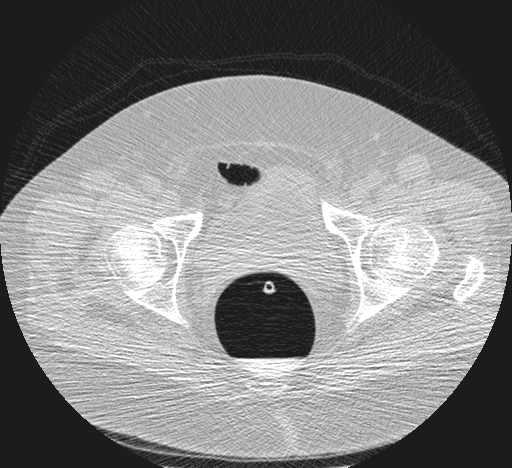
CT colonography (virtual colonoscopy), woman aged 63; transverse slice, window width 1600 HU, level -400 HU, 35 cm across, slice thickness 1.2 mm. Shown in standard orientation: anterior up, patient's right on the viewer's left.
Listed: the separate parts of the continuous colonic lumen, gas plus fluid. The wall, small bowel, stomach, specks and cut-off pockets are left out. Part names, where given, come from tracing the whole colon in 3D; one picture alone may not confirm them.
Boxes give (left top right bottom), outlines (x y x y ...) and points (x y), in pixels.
Patient supine: fluid settles along the back wall.
Level: about 14 cm below the top of the iliac crests. One piece of colon lumen.
1. Loop of colon, near the midline: (215 273 314 378); 6.5 cm wide; 15% of it is fluid, tagged bright, near 350 HU, up to 16 mm deep, fluid at (230 355 309 378).
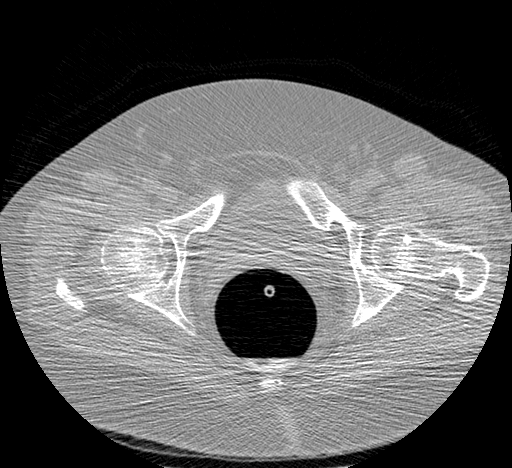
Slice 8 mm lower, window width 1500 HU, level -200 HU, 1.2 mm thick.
The open lumen of the colon shows in one place.
1. Loop of colon, near the midline: (215 269 316 373); 6.3 cm wide; about 10% fluid, tagged (250 HU), up to 13 mm deep, fluid at (240 355 303 373).
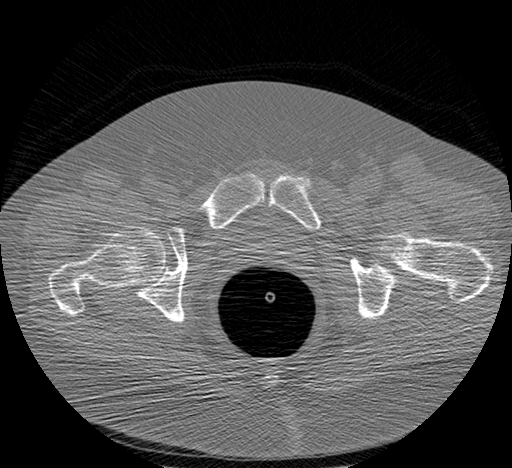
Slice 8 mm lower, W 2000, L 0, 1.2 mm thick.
The open lumen of the colon shows in one place.
1. Rectum, near the midline: (218 270 314 362); 5.6 cm wide; a little fluid, tagged (400 HU), up to 4 mm deep, fluid at (256 357 284 362).